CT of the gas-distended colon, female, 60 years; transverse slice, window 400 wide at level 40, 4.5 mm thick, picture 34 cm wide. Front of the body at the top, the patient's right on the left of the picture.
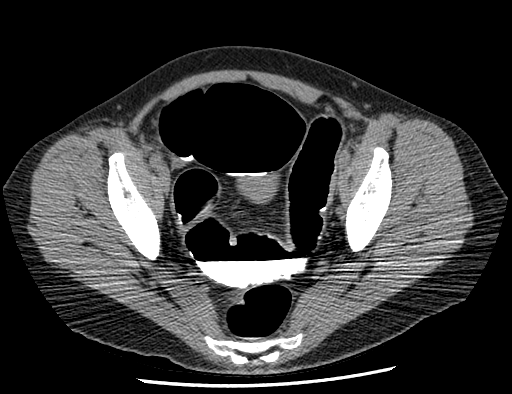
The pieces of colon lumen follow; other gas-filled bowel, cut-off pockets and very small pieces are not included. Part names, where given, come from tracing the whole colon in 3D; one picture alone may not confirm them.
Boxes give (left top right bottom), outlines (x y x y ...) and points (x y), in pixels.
Patient supine (face up): fluid settles along the back wall.
Height: about 9 cm below the iliac crests. Colon lumen: 5 pieces.
1. Cecum, near the midline: (161 84 304 175); 5.9 cm wide; under 5% fluid, tagged bright, near 530 HU, up to 3 mm deep, fluid at (241 171 268 175).
2. Sigmoid colon, on the patient's right: outline (192 170 203 171 209 174 214 179 216 188 193 208 186 218 183 218 183 215 177 210 175 188 181 176); 2.2 cm wide; gas-filled, no fluid.
3. Sigmoid colon, near the midline: outline (208 220 227 233 227 244 231 248 240 243 241 236 265 238 288 255 298 254 299 258 304 258 303 266 293 270 288 277 280 274 269 281 250 282 245 286 219 282 203 272 186 240 193 229); 3.1 cm wide; about 50% fluid, tagged bright, near 1140 HU, up to 21 mm deep, fluid at (196 256 304 286).
4. Rectosigmoid region, near the midline: (229 286 289 335); 2.6 cm wide; filled with gas.
5. Sigmoid colon, on the patient's left: outline (321 119 332 120 339 135 324 204 312 211 320 218 321 224 313 237 314 242 303 248 294 236 290 179 313 125); 2.5 cm wide; gas, with bright residue at its wall.